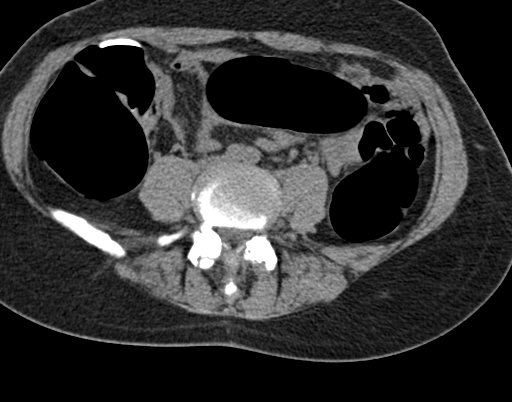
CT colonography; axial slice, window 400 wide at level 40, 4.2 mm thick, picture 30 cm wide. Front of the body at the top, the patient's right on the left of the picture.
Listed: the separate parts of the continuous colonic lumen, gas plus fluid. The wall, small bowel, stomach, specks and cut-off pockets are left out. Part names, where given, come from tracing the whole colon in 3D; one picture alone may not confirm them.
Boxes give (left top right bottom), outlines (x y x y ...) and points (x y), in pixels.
Patient prone: fluid settles along the anterior wall.
The slice lies at the iliac crests. Colon lumen: 3 pieces.
| Part | Side | Place | Width | Content |
| --- | --- | --- | --- | --- |
| cecum near the ascending colon | on the patient's right | (32 40 152 193) | 5.3 cm | under 5% fluid, contrast-tagged, about 650 HU, up to 6 mm deep, fluid at (95 40 139 50) |
| sigmoid colon | near the midline | (209 57 363 131) | 3.8 cm | gas-filled, no fluid |
| junction of the sigmoid and descending colon | on the patient's left | (331 157 415 239) | 3.3 cm | no fluid |
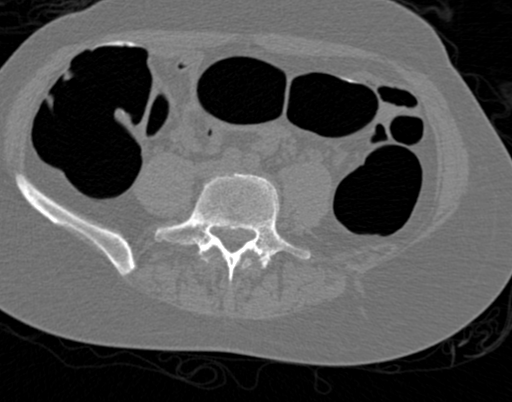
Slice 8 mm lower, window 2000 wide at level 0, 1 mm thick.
5 separate pieces of colon lumen.
| Part | Side | Place | Width | Content |
| --- | --- | --- | --- | --- |
| cecum | on the patient's right | (32 41 151 197) | 4.4 cm | under 5% fluid, tagged bright, near 400 HU, up to 4 mm deep, fluid at (98 41 143 47) |
| cecum | on the patient's right | outline (158 96 161 96 167 103 166 116 160 126 153 133 148 134 147 127 151 110) | 0.9 cm | filled with gas |
| sigmoid colon | near the midline | (197 57 285 123) | 3.9 cm | gas-filled, no fluid |
| sigmoid colon | on the patient's left | (287 73 377 136) | 3.4 cm | almost all gas |
| junction of the sigmoid and descending colon | on the patient's left | (334 146 421 235) | 4.1 cm | gas-filled, no fluid |
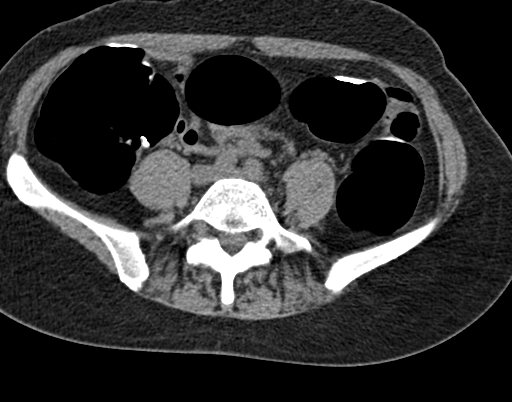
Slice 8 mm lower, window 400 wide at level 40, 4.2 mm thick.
4 separate pieces of colon lumen.
| Part | Side | Place | Width | Content |
| --- | --- | --- | --- | --- |
| cecum | on the patient's right | outline (109 43 136 45 141 52 137 63 149 69 145 87 149 90 156 77 161 78 172 91 177 111 169 130 152 144 142 133 135 146 134 138 122 133 115 120 106 125 114 139 112 144 128 148 132 161 116 185 100 190 87 185 91 179 75 178 57 155 46 152 37 132 41 125 53 148 58 150 56 132 42 115 43 106 46 101 59 106 63 97 56 90 51 93 54 84 80 57 106 48) | 4.3 cm | a little fluid, tagged (290 HU), up to 4 mm deep, fluid at (107 43 137 49) |
| sigmoid colon | near the midline | (188 57 275 123) | 3.9 cm | gas-filled, no fluid |
| sigmoid colon | on the patient's left | (293 77 384 140) | 3.7 cm | fluid fills about 5%, contrast-tagged, about 820 HU, up to 5 mm deep, fluid at (336 77 365 85) |
| junction of the sigmoid and descending colon | on the patient's left | (338 142 422 232) | 3.5 cm | filled with gas |